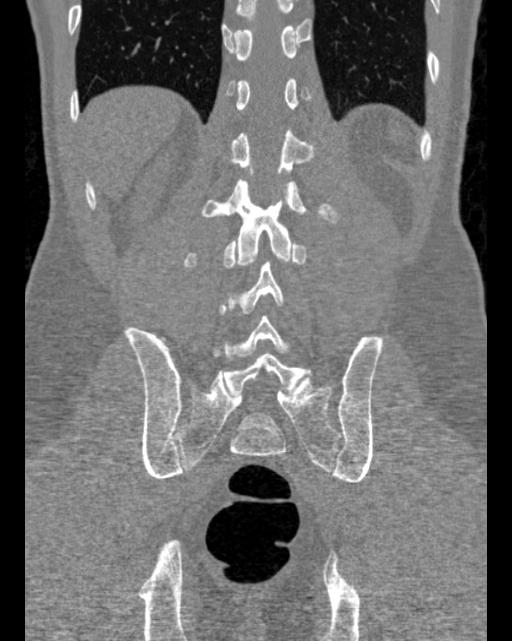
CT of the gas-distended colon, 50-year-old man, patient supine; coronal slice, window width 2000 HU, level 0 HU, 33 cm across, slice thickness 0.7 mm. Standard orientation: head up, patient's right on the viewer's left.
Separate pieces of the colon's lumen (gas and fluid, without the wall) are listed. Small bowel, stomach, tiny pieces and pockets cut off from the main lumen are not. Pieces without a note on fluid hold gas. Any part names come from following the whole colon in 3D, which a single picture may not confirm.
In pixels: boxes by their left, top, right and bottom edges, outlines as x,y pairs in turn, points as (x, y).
The open lumen of the colon shows in 2 places.
1. Rectum near the sigmoid colon, near the midline: (l=206, t=503, r=298, b=582); 4.1 cm wide.
2. Upper rectum or lowest sigmoid colon, near the midline: (l=229, t=466, r=289, b=498); 1.9 cm wide.